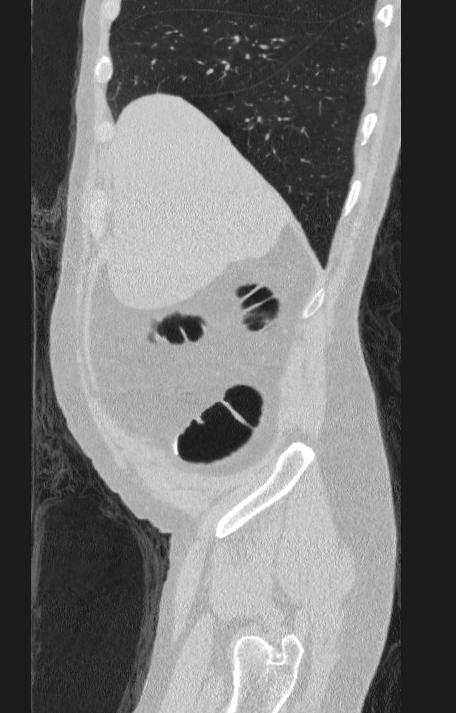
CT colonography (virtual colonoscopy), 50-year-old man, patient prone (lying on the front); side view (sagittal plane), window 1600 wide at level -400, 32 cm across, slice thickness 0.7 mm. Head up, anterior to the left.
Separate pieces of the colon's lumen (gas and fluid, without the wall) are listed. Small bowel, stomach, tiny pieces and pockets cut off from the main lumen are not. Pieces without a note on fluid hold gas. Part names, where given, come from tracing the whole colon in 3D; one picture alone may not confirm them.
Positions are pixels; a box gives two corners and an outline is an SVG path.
The plane lies 12 cm right of the midline. Colon lumen: 5 pieces.
Transverse colon near the hepatic flexure at outline M176 315L182 319L189 317L200 320L197 321L201 333L195 340H191L188 337L185 329L180 325L177 326L182 336L181 342L170 341L166 335L163 333L160 334L158 329L162 323L165 320H170Z: 1.2 cm wide. Stretch from the ascending colon to the cecum at outline M218 402L239 423L250 429L247 439L227 455L208 461L188 460L179 452L175 453L172 450L173 443L179 440V436L192 425L193 420L198 425L204 424L203 413Z: 2.8 cm wide, under 5% fluid, tagged bright, near 340 HU, up to 5 mm deep, fluid at x1=172 y1=441 x2=178 y2=453. Ascending colon at outline M242 385L252 388L259 395L261 401L260 414L257 418L256 425H252L247 422V420L234 409L227 400L224 399L230 388L232 390L234 387Z: 1.9 cm wide. Hepatic flexure at x1=243 y1=288 x2=271 y2=307: 0.8 cm wide. Hepatic flexure at x1=257 y1=298 x2=276 y2=314: 0.8 cm wide.